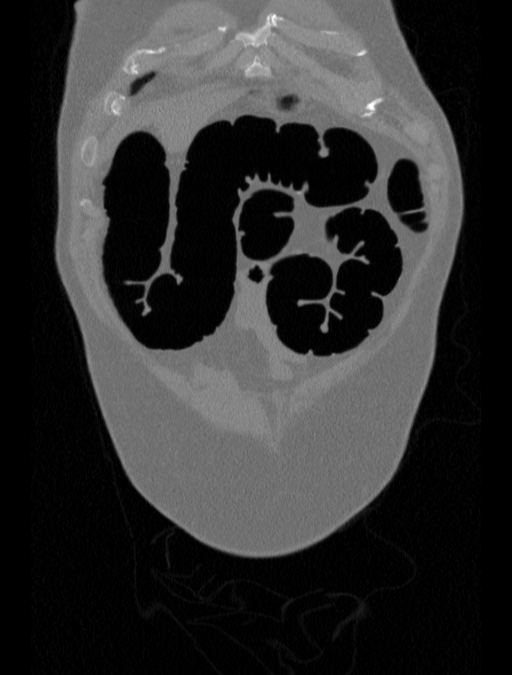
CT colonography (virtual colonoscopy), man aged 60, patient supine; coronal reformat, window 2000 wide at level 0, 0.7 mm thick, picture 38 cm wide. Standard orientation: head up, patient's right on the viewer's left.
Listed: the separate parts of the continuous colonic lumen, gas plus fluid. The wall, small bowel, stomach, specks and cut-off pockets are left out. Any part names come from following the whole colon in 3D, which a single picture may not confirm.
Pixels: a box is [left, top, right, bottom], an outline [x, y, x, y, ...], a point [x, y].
The open lumen of the colon shows in 5 places.
| Part | Side | Place | Width | Content |
| --- | --- | --- | --- | --- |
| transverse colon near the right colic (hepatic) flexure | across the midline | outline [243, 116, 270, 119, 277, 133, 287, 124, 312, 127, 320, 158, 330, 154, 326, 131, 355, 132, 374, 155, 375, 176, 363, 182, 362, 197, 316, 206, 305, 197, 306, 180, 294, 188, 292, 182, 272, 181, 269, 171, 265, 180, 257, 172, 252, 178, 245, 174, 248, 185, 236, 188, 231, 216, 235, 271, 222, 320, 189, 346, 148, 347, 121, 316, 104, 272, 111, 220, 104, 181, 115, 154, 129, 136, 147, 133, 162, 147, 168, 173, 159, 263, 144, 280, 122, 281, 143, 285, 133, 302, 142, 303, 145, 317, 157, 278, 170, 275, 177, 285, 184, 279, 171, 266, 171, 254, 190, 146, 207, 126, 222, 121, 233, 126] | 4.7 cm | filled with gas |
| sigmoid colon | near the midline | [239, 191, 292, 258] | 3.0 cm | gas only |
| sigmoid colon | on the patient's left | outline [350, 208, 383, 217, 396, 238, 399, 275, 386, 294, 370, 292, 381, 301, 381, 318, 355, 346, 329, 354, 296, 351, 279, 337, 268, 311, 271, 270, 282, 259, 304, 254, 329, 267, 325, 296, 296, 300, 298, 307, 324, 308, 318, 328, 326, 334, 329, 313, 343, 319, 330, 305, 335, 293, 346, 293, 337, 286, 339, 268, 350, 259, 370, 263, 355, 254, 363, 239, 342, 252, 339, 236, 327, 233, 328, 221] | 3.2 cm | gas-filled, no fluid |
| descending colon | on the patient's left | [388, 160, 422, 211] | 2.4 cm | no fluid |
| descending colon | on the patient's left | outline [418, 212, 423, 213, 423, 218, 419, 221, 421, 224, 425, 225, 423, 229, 414, 229, 401, 219, 402, 215] | 0.9 cm | no fluid |